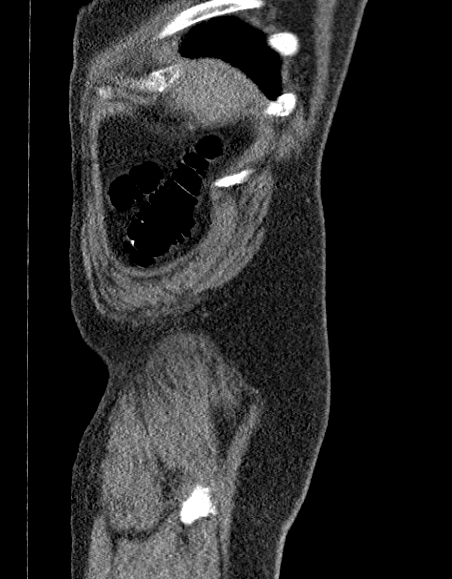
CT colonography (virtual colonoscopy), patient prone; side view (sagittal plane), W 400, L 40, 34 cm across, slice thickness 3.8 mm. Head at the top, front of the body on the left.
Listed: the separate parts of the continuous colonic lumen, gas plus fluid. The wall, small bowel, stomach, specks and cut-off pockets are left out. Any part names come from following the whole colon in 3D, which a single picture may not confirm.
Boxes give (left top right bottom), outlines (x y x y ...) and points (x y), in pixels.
The plane lies 16 cm right of the midline. Colon lumen: 6 pieces.
1. Colonic loop: outline (124 177 134 186 141 196 139 198 132 196 130 203 127 206 120 208 116 206 112 200 111 187 114 183 121 180); 1.7 cm wide; filled with gas.
2. Colonic loop: outline (169 181 193 201 190 204 185 232 178 230 180 236 178 238 173 235 173 242 167 242 163 249 155 254 135 244 137 240 131 238 130 227 135 221 141 225 146 223 138 214 147 217 148 214 142 210 144 205 146 203 153 207 151 195 157 197 157 191 161 191 161 187 171 191 166 184); 2.8 cm wide; no fluid.
3. Colonic loop: (131 165 156 191); 1.6 cm wide; filled with gas.
4. Colonic loop: (133 251 148 264); 0.7 cm wide; gas only.
5. Colonic loop: outline (182 166 185 166 192 170 196 175 195 181 197 189 195 193 174 178 175 172 181 169 183 167); 1.3 cm wide; filled with gas.
6. Colonic loop: (187 157 201 166); 0.7 cm wide; gas only.